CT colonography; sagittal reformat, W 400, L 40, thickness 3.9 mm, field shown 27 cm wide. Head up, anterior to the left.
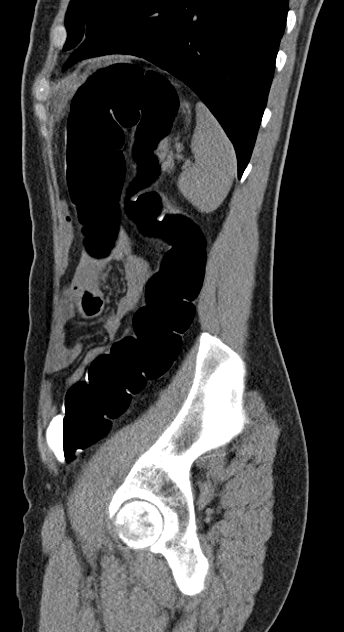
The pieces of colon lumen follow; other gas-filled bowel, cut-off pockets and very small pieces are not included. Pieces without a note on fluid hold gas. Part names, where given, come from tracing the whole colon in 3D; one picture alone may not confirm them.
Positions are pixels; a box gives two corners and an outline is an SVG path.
Position: prone, as the fluid layers on the anterior side.
The plane lies 7 cm left of the midline. Colon lumen: 3 pieces.
| Part | Place | Width | Content |
| --- | --- | --- | --- |
| stretch from the sigmoid colon to the descending colon | outline M177 221L187 222L198 230L204 252L203 274L196 295L191 299L180 298L193 306L192 318L183 331L170 330L180 338L177 354L157 376L148 377L141 370L144 385L135 392L128 386L123 389L130 396L125 409L114 417L102 414L101 418L108 423L105 432L76 448L71 457L60 460L48 442L47 430L57 416L67 413L66 395L71 387L80 382L91 384L89 370L93 363L100 356L110 355L117 343L139 338L135 318L147 305L149 282L174 247L166 227Z | 3.3 cm | 5% of it is fluid, contrast-tagged, about 920 HU, up to 16 mm deep, fluid at x1=47 y1=414 x2=66 y2=460 |
| left colic (splenic) flexure running into the transverse colon | outline M116 65L136 67L143 77L148 72L165 80L174 92L176 108L164 133L153 141L148 167L137 153L142 109H137V120L126 126L108 108L110 119L122 132V143L114 150L121 154L123 174L115 201L114 236L107 241L110 246L102 254H95L87 241L97 239L85 233L86 227L94 225L82 222L80 205L73 201L69 187L68 123L72 102L80 88L99 71Z | 4.3 cm | gas |
| descending colon | outline M147 194L155 196L156 210L154 221L160 223L159 228L150 229L145 227L137 216L129 209V205L131 203L136 202L139 197Z | 1.7 cm | gas |